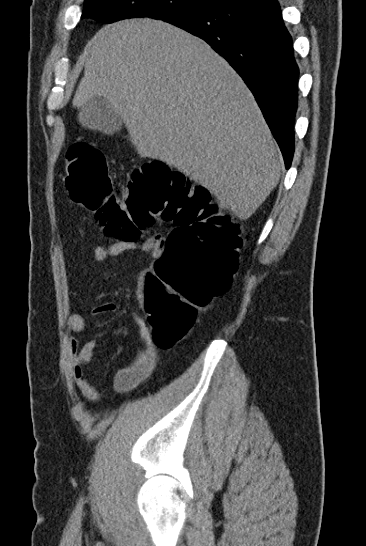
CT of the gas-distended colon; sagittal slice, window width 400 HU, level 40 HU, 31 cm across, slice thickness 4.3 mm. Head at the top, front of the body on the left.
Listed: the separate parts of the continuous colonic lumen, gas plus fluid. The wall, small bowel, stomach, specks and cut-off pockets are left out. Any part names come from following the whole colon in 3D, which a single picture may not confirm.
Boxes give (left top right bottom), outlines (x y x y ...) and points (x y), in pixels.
The fluid lies against the front wall of the bowel, so the patient is prone.
The plane lies 9 cm right of the midline. Colon lumen: 9 pieces.
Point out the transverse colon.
(66 151 109 208), 3.0 cm wide, gas-filled, no fluid; (68 144 86 158), 0.7 cm wide, gas only.
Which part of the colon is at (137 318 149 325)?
Cecum, 0.6 cm wide, both gas and fluid.
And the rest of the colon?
Hepatic flexure, outline (112 198 118 209 123 212 128 221 138 231 136 238 131 240 125 240 123 238 124 226 121 220 119 223 118 237 116 236 116 232 114 230 110 235 106 233 105 228 110 220 108 217 102 224 101 218), 1.2 cm wide, no fluid.
Hepatic flexure, outline (153 163 163 164 165 177 169 171 170 188 175 173 184 179 183 189 188 181 188 200 198 187 206 193 207 202 189 223 175 222 184 205 177 205 172 217 164 218 168 197 156 211 145 208 151 224 141 227 135 221 128 204 129 184 135 182 136 171 146 176 144 164 153 175), 2.6 cm wide, filled with gas.
Cecum, outline (149 275 160 283 167 295 175 296 180 303 189 306 195 312 185 332 167 347 156 342 154 333 156 327 149 319 154 314 152 312 146 314 147 309 140 306 137 300 138 282 142 277 147 278), 3.1 cm wide, fluid fills about 10%, not tagged, about 0 HU, up to 9 mm deep, fluid at (136 278 146 306).
Ascending colon near the cecum, (155 224 240 304), 4.6 cm wide, gas-filled, no fluid.
Ascending colon near the hepatic flexure, (198 208 213 219), 0.4 cm wide, gas only.
Ascending colon near the hepatic flexure, (208 217 227 223), 0.5 cm wide, no fluid.